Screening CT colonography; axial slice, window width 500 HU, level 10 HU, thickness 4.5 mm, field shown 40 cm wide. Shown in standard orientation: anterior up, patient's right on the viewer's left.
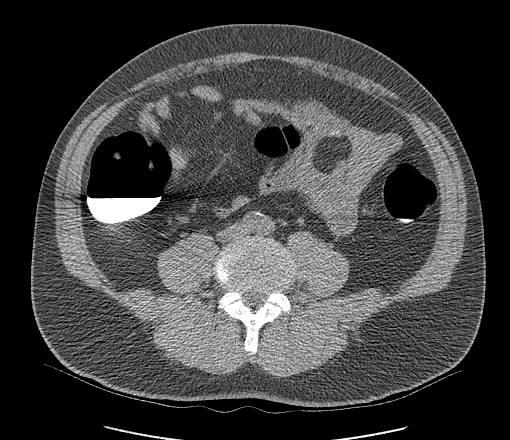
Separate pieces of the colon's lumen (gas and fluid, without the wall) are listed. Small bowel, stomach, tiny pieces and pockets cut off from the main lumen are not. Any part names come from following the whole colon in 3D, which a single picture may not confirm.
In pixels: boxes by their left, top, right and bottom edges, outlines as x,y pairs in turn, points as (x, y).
The fluid lies against the posterior wall of the bowel, so the patient is supine (face up).
Height: about 1 cm above the top of the iliac crests. 4 separate pieces of colon lumen.
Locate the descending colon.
On the patient's left, (l=385, t=173, r=422, b=217), 2.8 cm wide, gas, with bright residue at its wall.
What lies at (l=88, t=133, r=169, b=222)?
Ascending colon, 4.6 cm wide, about 30% fluid, tagged bright, near 1490 HU, up to 22 mm deep, fluid at (l=89, t=195, r=159, b=222).
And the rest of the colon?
Sigmoid colon, near the midline, (l=258, t=129, r=286, b=154), 1.8 cm wide, filled with gas.
Sigmoid colon, on the patient's left, (l=285, t=130, r=296, b=144), 0.7 cm wide, gas only.